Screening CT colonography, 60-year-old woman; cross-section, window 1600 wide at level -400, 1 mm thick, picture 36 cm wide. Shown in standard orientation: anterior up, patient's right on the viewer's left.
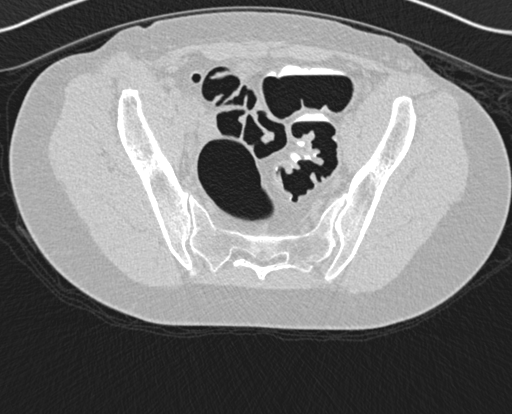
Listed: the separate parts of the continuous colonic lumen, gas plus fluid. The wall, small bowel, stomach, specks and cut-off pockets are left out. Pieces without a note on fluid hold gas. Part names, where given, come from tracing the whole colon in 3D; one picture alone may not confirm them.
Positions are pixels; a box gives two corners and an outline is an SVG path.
Position: prone (face down), as the fluid layers on the anterior side.
Height: about 8 cm below the iliac crests. Colon lumen: 3 pieces.
| Part | Side | Place | Width | Content |
| --- | --- | --- | --- | --- |
| upper rectum or lowest sigmoid colon | near the midline | x1=198 y1=140 x2=271 y2=219 | 4.0 cm | gas |
| sigmoid colon | on the patient's left | x1=263 y1=66 x2=352 y2=118 | 2.7 cm | 15% of it is fluid, contrast-tagged, about 730 HU, up to 9 mm deep, fluid at x1=268 y1=66 x2=343 y2=78 |
| sigmoid colon | on the patient's left | outline M317 114L325 117L334 129L330 138L336 145V164L329 174L325 176L322 174L320 180L315 172L311 171L308 177L313 186L307 188L305 193L299 194L294 201L293 194L284 187L281 169L287 175L292 174L294 169L299 170L301 166L296 156H307L318 166H322L324 160L317 155L321 152L320 149L312 147V141L316 136L314 130L310 129L297 137L292 132V126L304 115Z | 1.5 cm | about 10% fluid, tagged bright, near 720 HU, up to 6 mm deep, fluid at x1=297 y1=114 x2=328 y2=122 and x1=296 y1=156 x2=309 y2=161 |